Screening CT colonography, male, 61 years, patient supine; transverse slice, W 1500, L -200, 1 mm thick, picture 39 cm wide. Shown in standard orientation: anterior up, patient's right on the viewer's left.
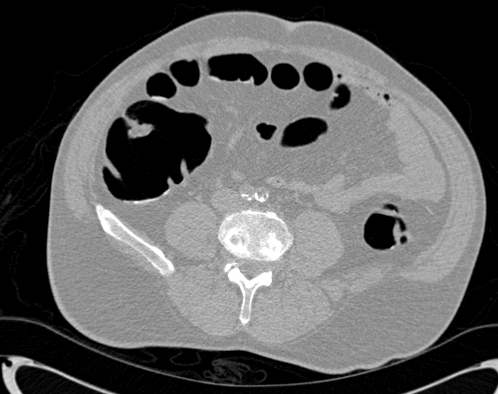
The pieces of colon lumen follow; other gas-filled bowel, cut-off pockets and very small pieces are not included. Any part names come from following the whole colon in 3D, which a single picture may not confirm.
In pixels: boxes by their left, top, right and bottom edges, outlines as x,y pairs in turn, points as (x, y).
The slice lies about 1 cm below the iliac crests. Colon lumen: 3 pieces.
| Part | Side | Place | Width | Content |
| --- | --- | --- | --- | --- |
| cecum near the ascending colon | on the patient's right | outline (141,101,203,118,210,143,203,160,192,169,181,158,179,182,168,175,167,188,154,200,130,203,111,192,103,170,106,168,116,179,123,179,106,152,109,130,117,119,121,118,127,127,128,139,147,136,155,129,152,123,139,123,134,114,128,114,128,108) | 4.1 cm | a little fluid, tagged (220 HU), up to 5 mm deep, fluid at (l=126, t=198, r=154, b=203) |
| sigmoid colon | on the patient's left | (l=282, t=118, r=326, b=145) | 1.9 cm | filled with gas |
| junction of the sigmoid and descending colon | on the patient's left | (l=364, t=214, r=395, b=248) | 2.1 cm | gas only |
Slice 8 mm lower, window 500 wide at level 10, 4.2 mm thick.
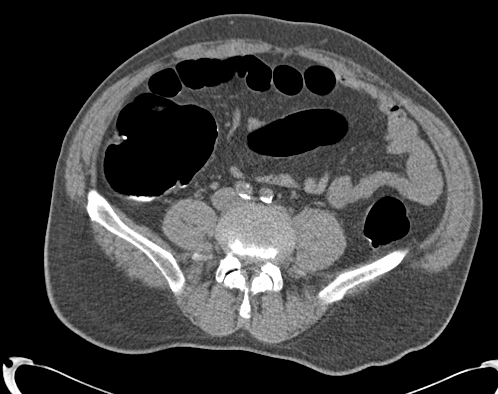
The open lumen of the colon shows in 4 places.
| Part | Side | Place | Width | Content |
| --- | --- | --- | --- | --- |
| cecum near the ascending colon | on the patient's right | (l=105, t=105, r=216, b=200) | 5.3 cm | a little fluid, tagged bright, near 270 HU, up to 6 mm deep, fluid at (l=128, t=193, r=153, b=200) |
| cecum | on the patient's right | (l=140, t=95, r=168, b=103) | 0.6 cm | filled with gas |
| sigmoid colon | on the patient's left | (l=251, t=110, r=344, b=155) | 2.9 cm | gas only |
| junction of the sigmoid and descending colon | on the patient's left | (l=365, t=198, r=408, b=242) | 2.9 cm | no fluid |
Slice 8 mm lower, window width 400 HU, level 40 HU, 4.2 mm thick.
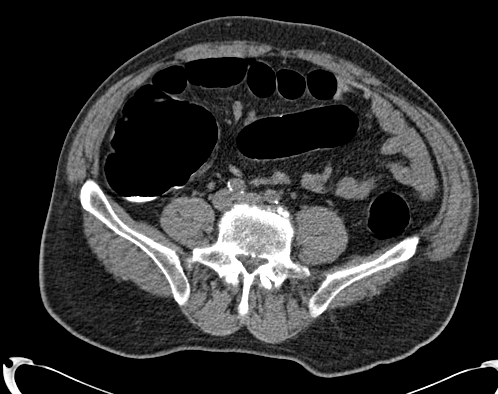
The open lumen of the colon shows in 4 places.
| Part | Side | Place | Width | Content |
| --- | --- | --- | --- | --- |
| cecum near the ascending colon | on the patient's right | (l=106, t=99, r=216, b=201) | 6.2 cm | a little fluid, contrast-tagged, about 510 HU, up to 5 mm deep, fluid at (l=125, t=195, r=154, b=201) |
| cecum | on the patient's right | (l=140, t=86, r=162, b=95) | 0.6 cm | no fluid |
| sigmoid colon | on the patient's left | (l=239, t=107, r=355, b=157) | 3.0 cm | gas-filled, no fluid |
| junction of the sigmoid and descending colon | on the patient's left | (l=369, t=195, r=407, b=235) | 2.6 cm | no fluid |